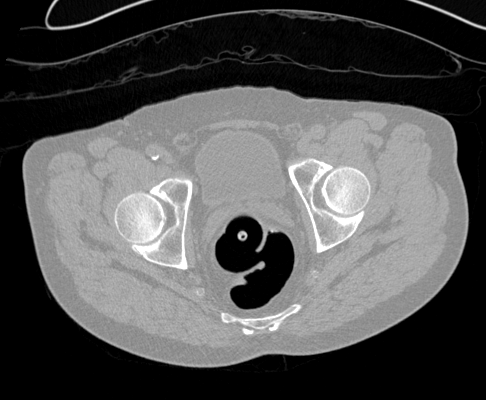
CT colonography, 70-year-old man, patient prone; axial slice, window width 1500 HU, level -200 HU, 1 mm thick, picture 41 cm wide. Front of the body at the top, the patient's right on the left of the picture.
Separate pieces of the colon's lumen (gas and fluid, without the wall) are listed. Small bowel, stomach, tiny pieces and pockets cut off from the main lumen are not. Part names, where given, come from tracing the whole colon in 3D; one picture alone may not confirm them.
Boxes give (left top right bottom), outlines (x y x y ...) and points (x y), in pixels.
Level: about 14 cm below the top of the iliac crests. Colon lumen: one piece.
Rectum near the sigmoid colon, near the midline, at outline (241 217 251 218 260 226 261 239 254 249 256 253 263 249 269 232 284 234 293 252 291 271 279 291 262 305 249 308 238 306 231 297 231 290 247 284 245 277 262 270 265 262 259 260 244 270 232 271 224 268 216 256 218 240 231 221): 3.3 cm wide, gas-filled; some tagged residue lies along the wall.